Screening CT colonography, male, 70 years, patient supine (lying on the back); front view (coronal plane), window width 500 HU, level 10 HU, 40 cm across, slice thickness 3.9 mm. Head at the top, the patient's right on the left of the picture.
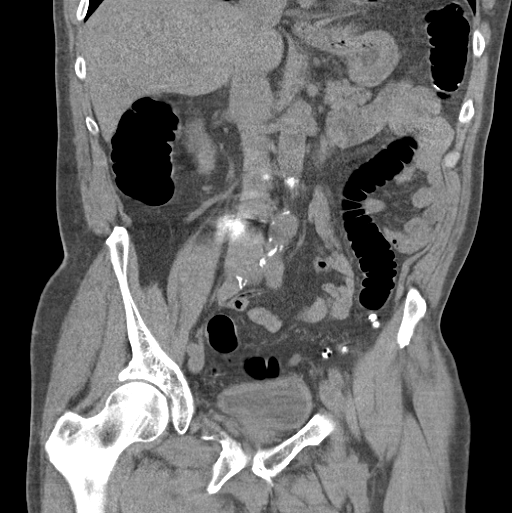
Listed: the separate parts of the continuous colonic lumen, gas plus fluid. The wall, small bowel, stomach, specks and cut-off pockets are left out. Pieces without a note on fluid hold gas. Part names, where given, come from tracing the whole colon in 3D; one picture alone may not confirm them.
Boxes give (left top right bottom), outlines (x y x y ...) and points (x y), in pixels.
Colon lumen: 9 pieces.
1. Ascending colon near the hepatic flexure, on the patient's right: (112 98 175 204); 4.1 cm wide.
2. Sigmoid colon, near the midline: (208 316 234 349); 1.7 cm wide.
3. Sigmoid colon, near the midline: (249 360 264 376); 1.1 cm wide.
4. Sigmoid colon, near the midline: (269 361 276 373); 0.6 cm wide.
5. Descending colon, on the patient's left: (346 184 364 200); 1.0 cm wide.
6. Junction of the sigmoid and descending colon, on the patient's left: outline (363 216 370 219 363 224 373 224 387 243 387 250 392 253 390 261 395 264 390 267 394 271 390 277 392 286 377 307 361 302 363 290 369 288 363 283 372 278 367 274 372 270 362 268 360 260 364 256 356 254 354 241 350 239 347 228 348 221); 2.2 cm wide.
7. Descending colon, on the patient's left: outline (384 152 387 152 399 162 401 166 389 177 382 174 381 176 383 181 381 183 372 181 373 189 369 186 366 186 365 189 359 184 353 182 352 180 358 171); 1.6 cm wide.
8. Descending colon, on the patient's left: outline (398 142 403 143 410 149 411 152 409 158 406 161 404 161 391 151 390 147 394 143); 1.1 cm wide.
9. Descending colon running into the splenic flexure, on the patient's left: (428 7 468 89); 2.7 cm wide.